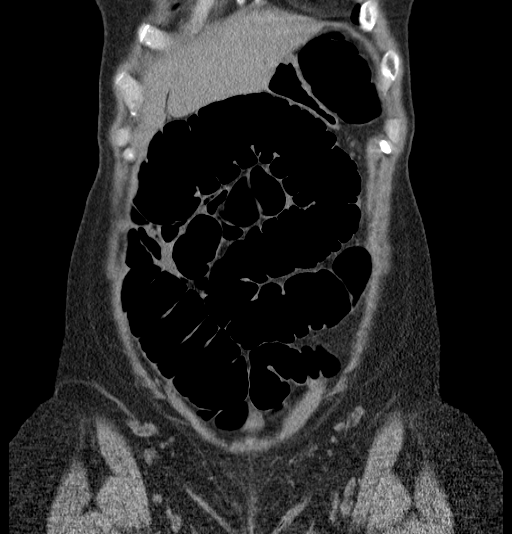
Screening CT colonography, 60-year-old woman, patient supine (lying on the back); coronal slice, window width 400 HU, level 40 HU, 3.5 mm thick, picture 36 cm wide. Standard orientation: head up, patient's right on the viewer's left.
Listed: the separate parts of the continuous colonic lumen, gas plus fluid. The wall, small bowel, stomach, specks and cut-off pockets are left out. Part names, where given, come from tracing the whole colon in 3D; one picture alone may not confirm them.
Positions are pixels; a box gives two corners and an outline is an SVG path.
11 separate pieces of colon lumen.
1. Ascending colon near the cecum, on the patient's right: outline M141 265L153 266L158 271L147 282L144 290L150 288L161 273L180 281L185 289L149 327L136 335L129 316L131 306L125 308L123 294L129 274Z; 2.2 cm wide; gas only.
2. Transverse colon running into the right colic (hepatic) flexure, across the midline: outline M262 93L306 112L333 135L329 149L341 150L359 179L354 201L345 203L357 208L358 219L350 236L336 238L339 246L313 264H294L277 276L262 270L265 278L259 281L237 277L256 286L248 298L252 303L268 285L284 297L288 280L326 271L343 290L348 310L320 327L308 321L306 333L293 331L291 341L264 338L245 347L228 330L232 318L221 325L209 312L206 298L217 263L251 231L263 235L266 222H278L291 207L301 216L317 200L298 204L294 197L301 191L289 193L283 181L291 175L279 177L271 170L282 155L273 149L270 160L261 161L263 151L257 153L254 142L248 148L255 162L241 166L231 159L235 177L223 182L214 173L218 186L208 193L193 184L191 196L198 202L183 218L151 220L136 200L142 167L149 164L156 135L166 137V125L184 122L191 132L189 118H199L202 108Z; 4.0 cm wide; gas only.
3. Cecum near the ascending colon, on the patient's right: outline M190 290L201 299L205 316L164 357L158 360L151 359L143 345V337L166 319Z; 1.9 cm wide; no fluid.
4. Cecum, on the patient's right: outline M208 318L216 328L195 354L205 351L223 330L238 348V354L227 366L231 367L240 358L244 362L245 395L223 407L199 405L192 400V394H183L176 384L181 369L167 376L161 368V363L186 343Z; 3.3 cm wide; no fluid.
5. Sigmoid colon, on the patient's right: outline M200 215L210 217L218 225L219 235L214 246L213 256L202 263L205 271L201 275L189 277L179 268L174 259V247L181 237L190 234L191 223Z; 2.3 cm wide; gas only.
6. Cecum, near the midline: x1=219 y1=405 x2=244 y2=426; 1.2 cm wide; gas only.
7. Sigmoid colon, near the midline: x1=228 y1=180 x2=255 y2=223; 1.7 cm wide; gas only.
8. Sigmoid colon, near the midline: outline M274 344L286 346L288 350L300 355L304 350L315 355L322 353L334 361L335 368L325 372L319 361L316 374L306 370L304 378L298 380L292 376H283L268 362L265 369L280 384L287 386V392L277 404L259 408L250 392L252 353L264 345Z; 2.1 cm wide; gas-filled, no fluid.
9. Sigmoid colon, near the midline: outline M257 167L274 180L282 192L283 204L276 212H267L256 194L252 181V172Z; 1.7 cm wide; no fluid.
10. Transverse colon, on the patient's left: x1=300 y1=38 x2=376 y2=121; 3.6 cm wide; gas only.
11. Transverse colon, on the patient's left: x1=335 y1=249 x2=368 y2=294; 2.1 cm wide; gas only.